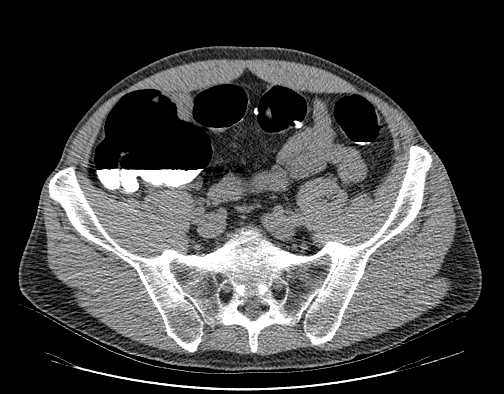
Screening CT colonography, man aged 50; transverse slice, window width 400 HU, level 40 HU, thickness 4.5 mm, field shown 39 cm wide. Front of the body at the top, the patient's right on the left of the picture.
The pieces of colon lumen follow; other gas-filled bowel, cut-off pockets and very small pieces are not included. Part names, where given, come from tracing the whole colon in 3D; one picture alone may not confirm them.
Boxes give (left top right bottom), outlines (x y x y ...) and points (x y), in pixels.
Position: supine (lying on the back), as the fluid layers on the back side.
The slice lies about 7 cm below the iliac crests. Colon lumen: 4 pieces.
Loop of colon, on the patient's right, at (96 91 210 191): 5.0 cm wide, about 20% fluid, tagged (760 HU), up to 20 mm deep, fluid at (98 166 116 188) and (121 166 203 191). Loop of colon, near the midline, at (194 85 245 126): 3.1 cm wide, gas only. Loop of colon, on the patient's left, at outline (288 90 294 92 303 99 305 111 302 118 292 118 283 125 282 128 278 129 268 129 264 127 262 121 265 124 267 123 276 127 278 123 273 114 271 97 269 96 265 101 263 108 260 107 262 98 270 92 275 94): 2.3 cm wide, gas-filled; some tagged residue lies along the wall. Loop of colon, on the patient's left, at (336 96 376 140): 2.7 cm wide, gas, with bright residue at its wall.